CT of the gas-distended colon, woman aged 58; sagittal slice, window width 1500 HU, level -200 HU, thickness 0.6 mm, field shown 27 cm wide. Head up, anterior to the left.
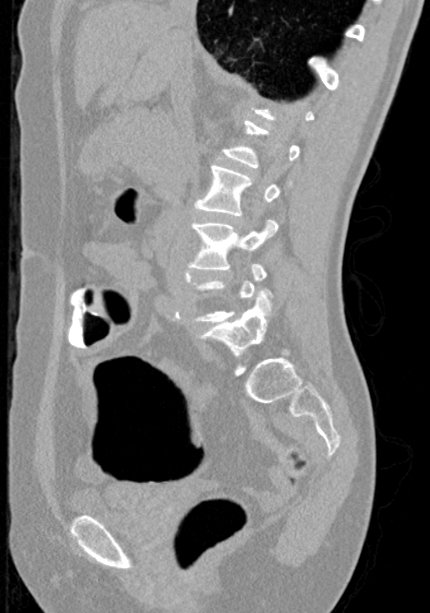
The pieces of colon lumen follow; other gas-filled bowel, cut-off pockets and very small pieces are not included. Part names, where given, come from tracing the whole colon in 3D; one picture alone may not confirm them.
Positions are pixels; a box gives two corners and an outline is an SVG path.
The fluid lies against the anterior wall of the bowel, so the patient is prone (lying on the front).
The plane lies 2 cm right of the midline. The open lumen of the colon shows in 6 places.
| Part | Place | Width | Content |
| --- | --- | --- | --- |
| transverse colon | x1=68 y1=310 x2=108 y2=345 | 1.9 cm | fluid fills about 50%, contrast-tagged, about 970 HU, up to 13 mm deep, fluid at x1=68 y1=310 x2=87 y2=345 |
| transverse colon | x1=71 y1=288 x2=91 y2=305 | 0.9 cm | about 80% fluid, tagged bright, near 610 HU, up to 11 mm deep, fluid at x1=71 y1=288 x2=87 y2=305 |
| cecum | x1=93 y1=356 x2=202 y2=482 | 5.8 cm | filled with gas |
| transverse colon | x1=104 y1=291 x2=129 y2=323 | 1.3 cm | gas only |
| right colic (hepatic) flexure | x1=115 y1=188 x2=135 y2=221 | 1.1 cm | filled with gas |
| rectum | outline M219 499L239 506L245 521L232 534L208 546L184 568L178 560L175 546V538L184 518L198 504Z | 2.6 cm | filled with gas |